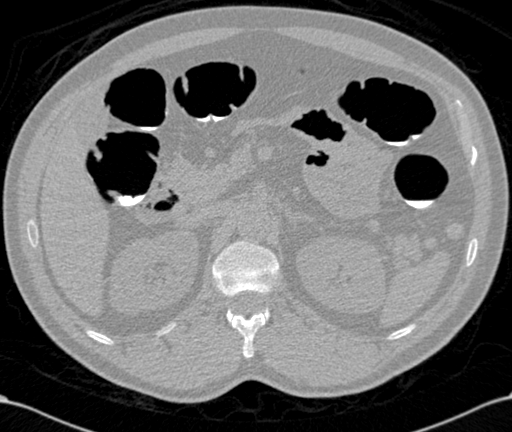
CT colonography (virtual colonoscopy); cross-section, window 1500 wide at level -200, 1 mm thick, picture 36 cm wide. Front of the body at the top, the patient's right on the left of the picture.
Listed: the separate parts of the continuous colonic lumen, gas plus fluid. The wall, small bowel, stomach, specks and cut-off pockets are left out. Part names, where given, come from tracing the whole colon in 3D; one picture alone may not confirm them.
Boxes give (left top right bottom), outlines (x y x y ...) and points (x y), in pixels.
Patient supine (lying on the back): fluid settles along the back wall.
Height: about 13 cm above the iliac crests. Colon lumen: 5 pieces.
| Part | Side | Place | Width | Content |
| --- | --- | --- | --- | --- |
| ascending colon near the right colic (hepatic) flexure | on the patient's right | (87 132 158 205) | 3.4 cm | fluid fills about 5%, tagged bright, near 1090 HU, up to 9 mm deep, fluid at (118 193 144 205) |
| right colic (hepatic) flexure | on the patient's right | (105 69 164 125) | 3.7 cm | gas-filled; some tagged residue lies along the wall |
| transverse colon | near the midline | (174 63 255 121) | 3.3 cm | fluid fills about 5%, tagged bright, near 690 HU, up to 6 mm deep, fluid at (197 113 224 121) |
| transverse colon | on the patient's left | outline (372 78 385 79 389 85 394 82 412 87 429 98 435 113 418 137 403 145 389 144 367 125 365 116 357 120 340 105 339 100 350 83 358 82 362 90 365 82) | 3.9 cm | 5% of it is fluid, tagged (610 HU), fluid at (387 133 419 145) |
| descending colon | on the patient's left | (395 155 447 208) | 3.2 cm | fluid fills about 10%, tagged (1070 HU), up to 7 mm deep, fluid at (406 199 433 208) |
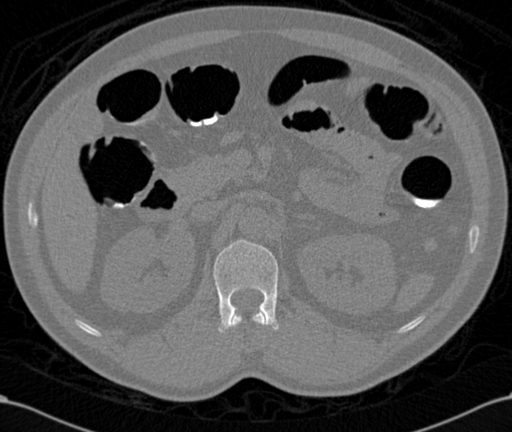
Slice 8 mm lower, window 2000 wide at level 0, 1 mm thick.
Colon lumen: 5 pieces.
| Part | Side | Place | Width | Content |
| --- | --- | --- | --- | --- |
| ascending colon near the right colic (hepatic) flexure | on the patient's right | (80 137 152 208) | 3.8 cm | a little fluid, tagged (550 HU), up to 6 mm deep, fluid at (113 201 126 208) |
| transverse colon near the right colic (hepatic) flexure | on the patient's right | (97 70 160 121) | 3.0 cm | gas only |
| transverse colon | on the patient's right | (166 65 238 126) | 3.7 cm | about 5% fluid, tagged bright, near 1020 HU, fluid at (189 111 223 126) |
| transverse colon | on the patient's left | (366 84 427 138) | 2.7 cm | filled with gas |
| descending colon | on the patient's left | (402 156 450 207) | 3.0 cm | about 15% fluid, tagged (1250 HU), up to 10 mm deep, fluid at (411 194 440 207) |
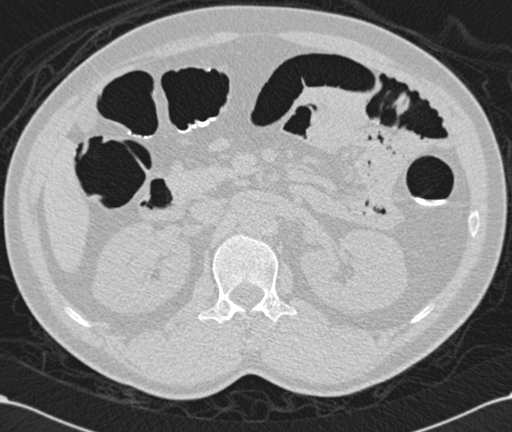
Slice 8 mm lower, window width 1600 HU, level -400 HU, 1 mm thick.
Colon lumen: 5 pieces.
| Part | Side | Place | Width | Content |
| --- | --- | --- | --- | --- |
| ascending colon | on the patient's right | (75 137 144 207) | 3.6 cm | no fluid |
| transverse colon near the right colic (hepatic) flexure | on the patient's right | (98 71 157 138) | 3.2 cm | no fluid |
| ascending colon near the right colic (hepatic) flexure | on the patient's right | (125 140 150 168) | 0.8 cm | no fluid |
| transverse colon | on the patient's right | (162 68 228 132) | 3.6 cm | 5% of it is fluid, tagged (700 HU), fluid at (185 116 216 131) |
| descending colon | on the patient's left | (407 157 452 205) | 3.1 cm | 10% of it is fluid, tagged bright, near 520 HU, up to 7 mm deep, fluid at (414 196 445 205) |